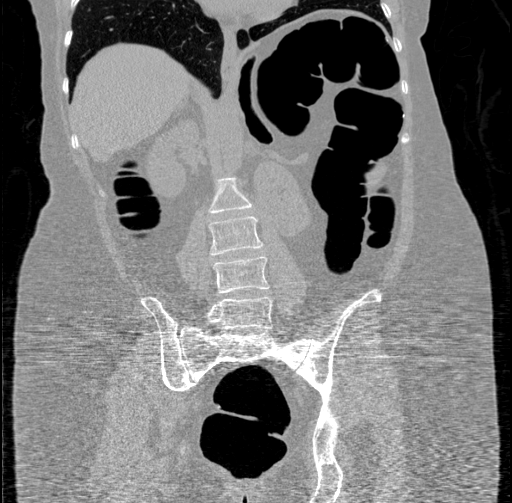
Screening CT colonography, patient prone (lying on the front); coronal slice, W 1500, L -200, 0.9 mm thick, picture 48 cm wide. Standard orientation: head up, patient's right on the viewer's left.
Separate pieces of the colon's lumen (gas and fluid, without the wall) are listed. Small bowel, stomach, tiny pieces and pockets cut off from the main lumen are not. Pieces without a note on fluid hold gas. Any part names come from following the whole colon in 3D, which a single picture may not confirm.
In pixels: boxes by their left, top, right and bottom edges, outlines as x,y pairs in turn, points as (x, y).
Colon lumen: 5 pieces.
1. Colon, on the patient's right: (l=115, t=177, r=159, b=229); 2.0 cm wide.
2. Colon, across the midline: (l=200, t=365, r=289, b=477); 5.0 cm wide.
3. Colon, on the patient's left: outline (350,16,372,22,381,30,393,52,398,80,387,88,364,86,360,83,361,64,356,62,348,80,335,82,324,75,323,64,319,62,320,73,309,74,322,80,321,94,309,105,300,101,295,104,307,109,307,123,294,135,281,131,259,102,260,65,294,30,325,20,338,21,341,30,344,19); 4.9 cm wide.
4. Colon, on the patient's left: outline (345,89,392,99,400,106,402,121,392,149,366,163,372,165,363,173,364,181,358,183,364,188,359,197,366,198,366,210,360,218,364,226,359,253,349,269,337,272,329,267,325,253,329,215,316,198,312,181,323,151,334,149,328,145,334,127,358,130,356,125,342,123,336,116,335,98); 4.3 cm wide.
5. Colon, on the patient's left: (l=367, t=196, r=393, b=247); 2.2 cm wide.